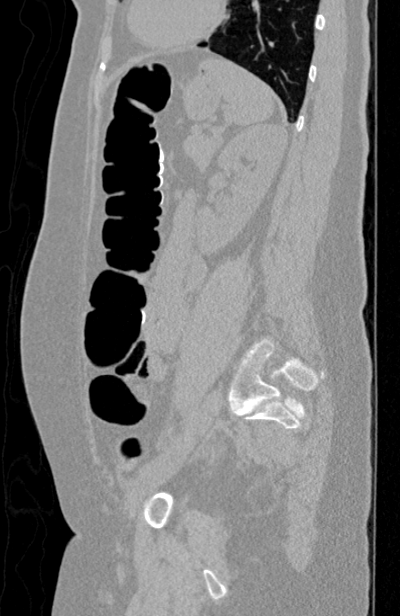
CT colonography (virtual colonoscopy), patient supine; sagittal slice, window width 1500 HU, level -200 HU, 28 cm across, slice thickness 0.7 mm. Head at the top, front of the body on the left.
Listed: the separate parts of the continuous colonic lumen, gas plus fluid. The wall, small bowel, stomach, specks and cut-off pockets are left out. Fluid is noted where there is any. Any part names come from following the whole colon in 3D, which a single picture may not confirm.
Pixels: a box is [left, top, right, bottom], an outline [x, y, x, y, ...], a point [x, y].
The plane lies 6 cm left of the midline. Colon lumen: 4 pieces.
1. Colon: [85, 270, 145, 365]; 3.6 cm wide; gas, with bright residue at its wall.
2. Colon: [89, 375, 145, 424]; 2.9 cm wide.
3. Colon: [103, 64, 169, 272]; 3.5 cm wide; a little fluid, contrast-tagged, about 700 HU, up to 6 mm deep, fluid at [156, 150, 163, 178].
4. Colon: [122, 438, 140, 456]; 1.1 cm wide.